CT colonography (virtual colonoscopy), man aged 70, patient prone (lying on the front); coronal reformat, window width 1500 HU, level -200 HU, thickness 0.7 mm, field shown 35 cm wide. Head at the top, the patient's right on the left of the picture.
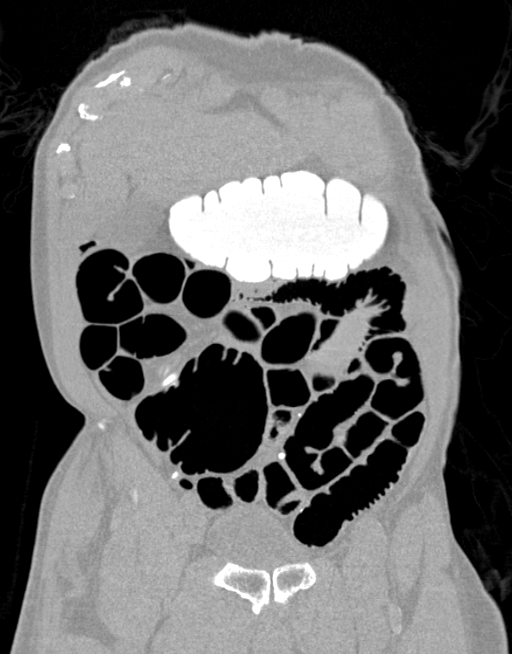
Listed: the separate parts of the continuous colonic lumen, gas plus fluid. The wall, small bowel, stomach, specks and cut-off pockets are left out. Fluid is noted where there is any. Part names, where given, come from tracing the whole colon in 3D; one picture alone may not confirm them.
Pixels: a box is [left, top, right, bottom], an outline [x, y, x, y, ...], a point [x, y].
The open lumen of the colon shows in 4 places.
1. Cecum, near the midline: [135, 344, 267, 474]; 5.7 cm wide; gas, with bright residue at its wall.
2. Transverse colon, on the patient's left: [170, 171, 387, 281]; 7.0 cm wide; fluid-filled, almost no gas, tagged (610 HU).
3. Sigmoid colon, on the patient's left: outline [385, 440, 406, 450, 404, 461, 395, 473, 397, 479, 389, 481, 388, 487, 383, 488, 384, 494, 377, 493, 378, 499, 374, 497, 373, 502, 367, 503, 368, 507, 358, 508, 356, 514, 352, 511, 350, 520, 344, 518, 331, 540, 322, 545, 300, 541, 294, 524, 298, 515, 311, 506, 313, 497, 330, 495, 330, 487, 349, 476, 355, 467, 366, 466, 368, 456]; 2.7 cm wide.
4. Sigmoid colon, on the patient's left: outline [415, 412, 420, 413, 423, 417, 417, 440, 412, 445, 403, 445, 392, 433, 392, 429, 400, 421]; 1.6 cm wide.